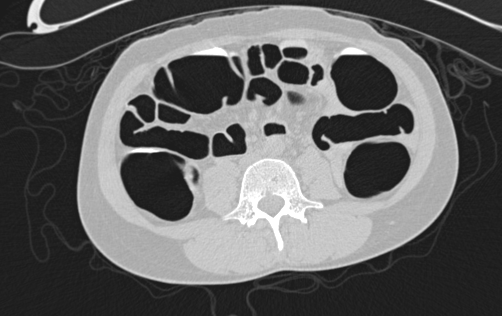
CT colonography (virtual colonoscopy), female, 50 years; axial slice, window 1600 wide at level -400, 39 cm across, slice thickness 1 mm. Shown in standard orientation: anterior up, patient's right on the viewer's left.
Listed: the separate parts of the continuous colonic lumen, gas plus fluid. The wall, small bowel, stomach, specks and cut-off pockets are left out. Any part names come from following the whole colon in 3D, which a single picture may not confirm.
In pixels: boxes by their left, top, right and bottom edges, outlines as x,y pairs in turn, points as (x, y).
Patient prone (face down): fluid settles along the anterior wall.
The slice lies about 3 cm above the iliac crests. The open lumen of the colon shows in 4 places.
1. Upper cecum or lowest ascending colon, on the patient's right: (l=121, t=152, r=192, b=220); 4.3 cm wide; gas, with bright residue at its wall.
2. Transverse colon, on the patient's right: (l=154, t=47, r=243, b=113); 4.2 cm wide; about 5% fluid, contrast-tagged, about 550 HU, up to 8 mm deep, fluid at (l=195, t=47, r=230, b=56).
3. Transverse colon, on the patient's left: (l=331, t=48, r=396, b=109); 4.1 cm wide; about 5% fluid, tagged (540 HU), up to 6 mm deep, fluid at (l=338, t=48, r=366, b=55).
4. Descending colon, on the patient's left: (l=344, t=142, r=409, b=196); 3.8 cm wide; gas only.